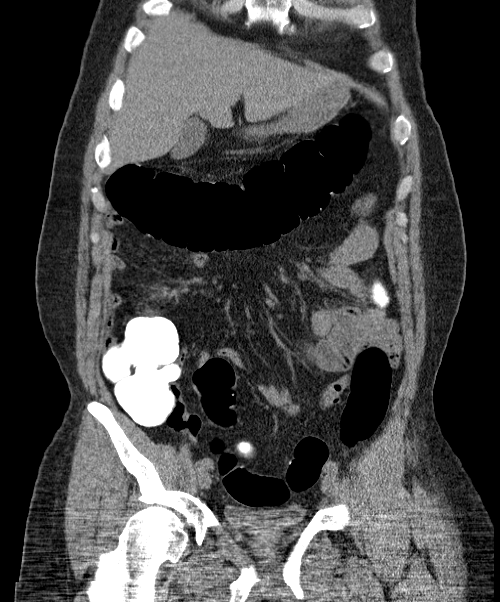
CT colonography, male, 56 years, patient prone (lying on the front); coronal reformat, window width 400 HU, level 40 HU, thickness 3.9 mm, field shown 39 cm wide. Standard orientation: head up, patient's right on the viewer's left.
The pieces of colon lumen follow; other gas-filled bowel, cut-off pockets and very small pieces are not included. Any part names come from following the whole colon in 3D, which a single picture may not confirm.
Boxes give (left top right bottom), outlines (x y x y ...) and points (x y), in pixels.
8 separate pieces of colon lumen.
1. Cecum, on the patient's right: (103 323 179 425); 4.2 cm wide; filled with fluid, tagged bright, near 720 HU.
2. Transverse colon near the right colic (hepatic) flexure, across the midline: outline (349 119 364 126 365 142 348 180 338 190 326 189 323 206 306 217 297 213 297 224 266 243 219 250 214 244 210 250 191 249 188 241 180 246 163 233 144 230 109 196 108 181 126 166 148 169 150 181 165 173 196 187 219 183 246 192 244 177 262 165 276 162 286 175 281 159 300 143 312 142 326 160 317 139 331 127 350 139 342 125); 4.8 cm wide; gas-filled, no fluid.
3. Sigmoid colon, near the midline: outline (212 359 221 359 226 362 233 374 233 382 219 390 223 393 229 393 232 397 231 401 222 408 222 413 226 414 220 420 207 410 205 405 207 390 195 382 194 379 195 374); 2.3 cm wide; gas-filled, no fluid.
4. Sigmoid colon, near the midline: (221 458 232 472); 0.8 cm wide; gas only.
5. Sigmoid colon, near the midline: (224 470 287 505); 2.3 cm wide; gas-filled, no fluid.
6. Sigmoid colon, on the patient's left: (288 438 327 488); 2.1 cm wide; gas only.
7. Sigmoid colon, on the patient's left: (342 350 389 441); 3.0 cm wide; no fluid.
8. Descending colon, on the patient's left: (375 289 385 303); 0.6 cm wide; filled with fluid, tagged bright, near 360 HU.